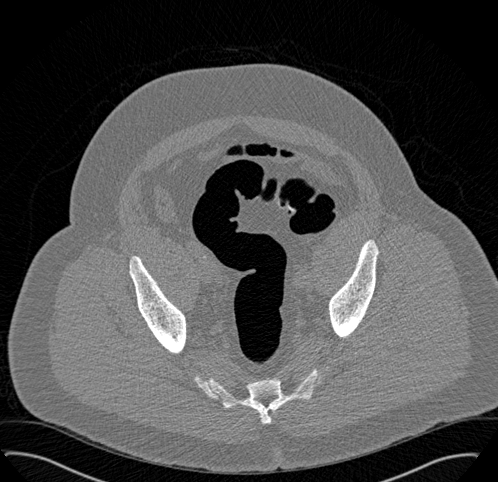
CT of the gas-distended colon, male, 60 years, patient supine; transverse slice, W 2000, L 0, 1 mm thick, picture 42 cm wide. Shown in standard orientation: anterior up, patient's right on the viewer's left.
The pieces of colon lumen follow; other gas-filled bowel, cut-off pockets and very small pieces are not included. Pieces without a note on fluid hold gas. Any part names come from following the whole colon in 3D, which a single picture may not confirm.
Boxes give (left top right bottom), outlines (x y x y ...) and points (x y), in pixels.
Height: about 10 cm below the top of the iliac crests. 3 separate pieces of colon lumen.
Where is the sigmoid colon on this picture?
Stretch from the rectum to the sigmoid colon, near the midline, outline (239 160 261 167 260 193 245 198 235 188 238 211 228 220 236 222 236 233 267 235 285 253 278 344 271 355 260 361 243 352 234 309 241 279 257 270 239 270 224 264 199 240 193 227 193 214 206 192 207 181 221 167), 3.8 cm wide; near the midline, (262 179 275 199), 0.8 cm wide; on the patient's left, outline (295 179 303 181 307 187 313 190 312 195 306 201 309 204 314 203 320 194 327 195 332 200 331 212 334 216 324 228 305 233 297 233 292 230 290 220 297 209 290 204 287 198 284 200 280 195 282 187 289 180), 2.4 cm wide.